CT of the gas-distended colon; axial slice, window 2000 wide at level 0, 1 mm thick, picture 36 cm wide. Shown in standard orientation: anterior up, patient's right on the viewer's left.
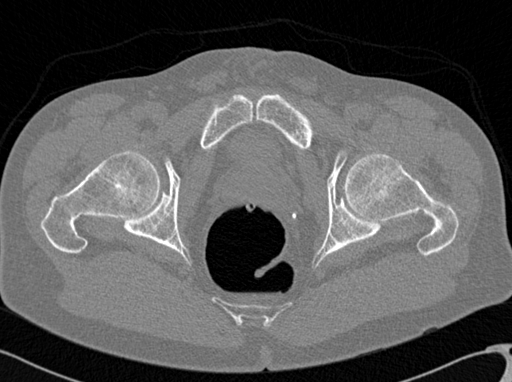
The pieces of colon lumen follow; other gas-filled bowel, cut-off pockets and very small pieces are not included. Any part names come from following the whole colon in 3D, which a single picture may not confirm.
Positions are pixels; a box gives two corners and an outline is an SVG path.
The fluid lies against the back wall of the bowel, so the patient is supine.
Height: about 16 cm below the top of the iliac crests. One piece of colon lumen.
1. Rectum, near the midline: x1=206 y1=206 x2=292 y2=304; 4.4 cm wide; 10% of it is fluid, untagged (10 HU), up to 11 mm deep, fluid at x1=231 y1=290 x2=288 y2=304.